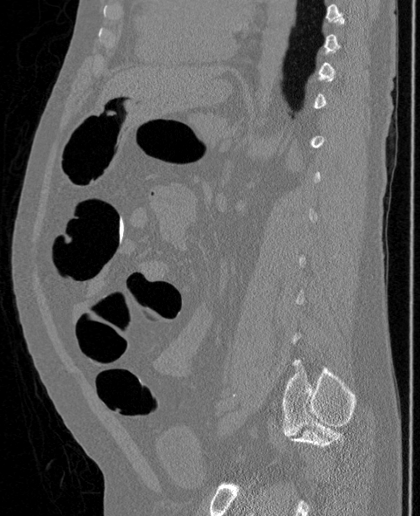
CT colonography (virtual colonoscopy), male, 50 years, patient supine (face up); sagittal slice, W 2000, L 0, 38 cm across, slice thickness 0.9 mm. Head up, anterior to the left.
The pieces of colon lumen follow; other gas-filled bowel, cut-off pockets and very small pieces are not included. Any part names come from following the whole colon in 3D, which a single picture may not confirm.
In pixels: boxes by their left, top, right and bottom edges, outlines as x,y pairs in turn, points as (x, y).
The plane lies 4 cm left of the midline. Colon lumen: 6 pieces.
1. Transverse colon: (l=53, t=200, r=123, b=280); 4.4 cm wide; a little fluid, tagged (1010 HU), up to 6 mm deep, fluid at (l=118, t=217, r=123, b=236).
2. Sigmoid colon: outline (84,314,87,320,112,328,125,341,125,348,117,358,104,362,96,360,82,351,76,333,76,326,78,320); 3.3 cm wide; filled with gas.
3. Sigmoid colon: outline (115,293,121,294,128,313,128,320,123,328,105,319,92,309,93,306,98,304,103,299); 2.3 cm wide; gas-filled, no fluid.
4. Sigmoid colon: (l=96, t=369, r=155, b=415); 3.5 cm wide; filled with gas.
5. Sigmoid colon: outline (136,272,140,273,148,282,165,282,173,286,179,293,180,307,174,317,165,317,150,306,142,305,139,302,127,285,127,279); 2.7 cm wide; no fluid.
6. Transverse colon: (l=137, t=120, r=204, b=162); 3.8 cm wide; gas only.